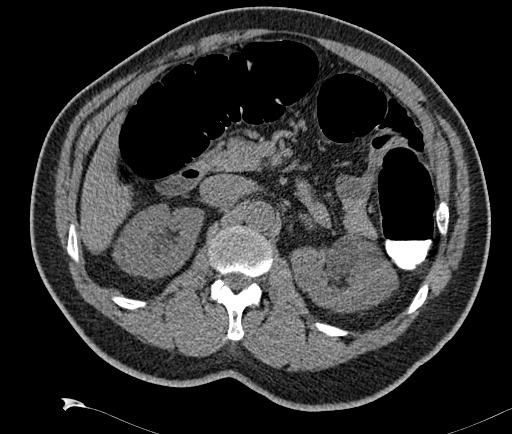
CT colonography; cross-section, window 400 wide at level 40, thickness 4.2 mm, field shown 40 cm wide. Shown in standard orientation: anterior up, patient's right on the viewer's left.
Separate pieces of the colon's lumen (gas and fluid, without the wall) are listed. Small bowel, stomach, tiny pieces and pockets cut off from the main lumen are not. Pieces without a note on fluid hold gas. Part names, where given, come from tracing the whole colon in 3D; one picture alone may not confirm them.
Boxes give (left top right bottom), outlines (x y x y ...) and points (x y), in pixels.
Patient supine (face up): fluid settles along the posterior wall.
Level: about 9 cm above the top of the iliac crests. The open lumen of the colon shows in 4 places.
Transverse colon running into the hepatic flexure, across the midline, at outline (281 42 307 48 317 70 295 100 271 98 283 108 277 117 247 121 239 104 237 120 225 111 229 122 217 120 223 127 218 135 201 130 206 146 159 176 144 175 124 154 120 139 130 113 153 85 165 88 163 79 175 69 187 65 197 76 199 60 216 55 229 63 237 54 250 75 255 59 244 49): 5.6 cm wide. Transverse colon, on the patient's left, at (318 75 385 141): 4.0 cm wide. Descending colon, on the patient's left, at (379 163 433 267): 3.9 cm wide, about 20% fluid, contrast-tagged, about 760 HU, up to 24 mm deep, fluid at (386 237 430 267). Descending colon, on the patient's left, at (385 149 414 164): 1.1 cm wide.